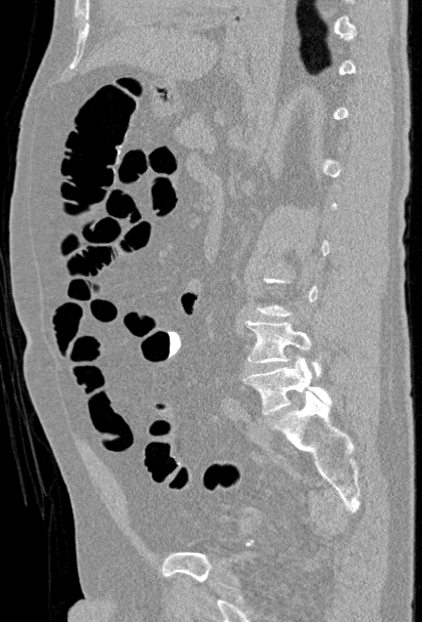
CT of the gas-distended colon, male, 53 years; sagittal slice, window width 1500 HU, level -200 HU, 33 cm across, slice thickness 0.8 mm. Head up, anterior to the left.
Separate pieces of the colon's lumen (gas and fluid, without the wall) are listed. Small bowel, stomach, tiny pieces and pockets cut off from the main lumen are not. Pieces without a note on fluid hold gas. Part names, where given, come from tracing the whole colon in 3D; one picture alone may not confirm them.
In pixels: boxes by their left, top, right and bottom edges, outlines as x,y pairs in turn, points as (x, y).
The fluid lies against the posterior wall of the bowel, so the patient is supine (face up).
The plane lies 3 cm left of the midline. Colon lumen: 7 pieces.
Transverse colon at outline (108,85,122,91,135,105,121,142,114,146,114,161,105,166,112,171,112,181,100,186,105,191,102,199,69,213,65,204,79,203,65,198,61,191,64,182,77,185,70,180,73,178,70,174,61,170,64,159,71,158,65,153,73,153,66,142,72,131,79,132,75,119,82,107): 3.8 cm wide, gas-filled; some tagged residue lies along the wall. Transverse colon near the left colic (splenic) flexure at (l=117, t=78, r=140, b=94): 0.9 cm wide. Sigmoid colon at (l=141, t=331, r=181, b=361): 2.2 cm wide, 30% of it is fluid, tagged (1000 HU), up to 13 mm deep, fluid at (l=165, t=332, r=181, b=358). Sigmoid colon at (l=145, t=443, r=176, b=482): 1.9 cm wide. Sigmoid colon at (l=150, t=421, r=169, b=435): 1.1 cm wide. Sigmoid colon at (l=170, t=468, r=187, b=488): 0.9 cm wide. Sigmoid colon at (l=204, t=464, r=238, b=489): 1.5 cm wide.